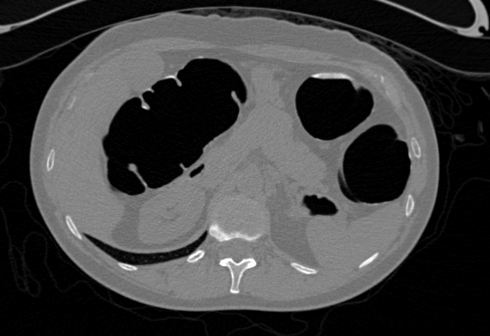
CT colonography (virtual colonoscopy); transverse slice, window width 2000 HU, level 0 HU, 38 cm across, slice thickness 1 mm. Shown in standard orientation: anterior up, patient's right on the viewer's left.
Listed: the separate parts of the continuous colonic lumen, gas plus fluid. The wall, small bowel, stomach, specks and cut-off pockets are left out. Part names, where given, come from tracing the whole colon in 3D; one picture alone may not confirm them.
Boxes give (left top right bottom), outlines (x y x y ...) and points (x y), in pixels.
Patient prone (lying on the front): fluid settles along the anterior wall.
Level: about 15 cm above the iliac crests. Colon lumen: 3 pieces.
| Part | Side | Place | Width | Content |
| --- | --- | --- | --- | --- |
| transverse colon running into the right colic (hepatic) flexure | on the patient's right | outline (196 59 217 60 239 76 245 99 242 102 233 89 230 91 238 108 235 120 209 140 191 164 185 166 180 162 181 173 170 181 150 187 137 165 129 162 126 167 139 180 143 191 129 194 113 186 108 178 109 157 103 141 114 117 133 98 140 100 142 109 149 110 143 94 153 93 152 86 167 79 173 79 180 87 179 71) | 5.3 cm | gas, with bright residue at its wall |
| transverse colon | on the patient's left | (296 73 372 139) | 4.8 cm | 5% of it is fluid, contrast-tagged, about 490 HU, up to 6 mm deep, fluid at (312 73 350 80) |
| descending colon | on the patient's left | (340 125 409 202) | 5.1 cm | no fluid |